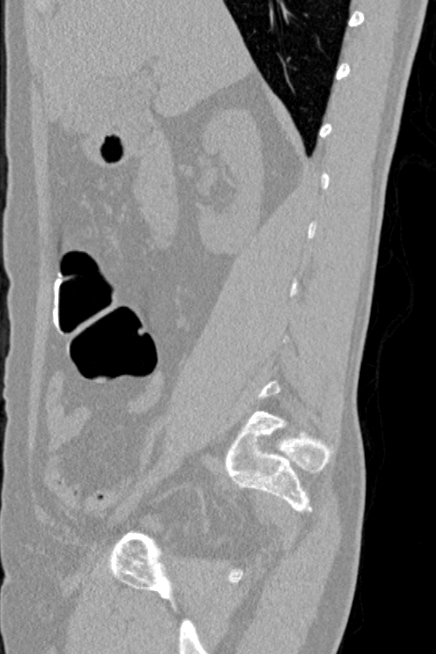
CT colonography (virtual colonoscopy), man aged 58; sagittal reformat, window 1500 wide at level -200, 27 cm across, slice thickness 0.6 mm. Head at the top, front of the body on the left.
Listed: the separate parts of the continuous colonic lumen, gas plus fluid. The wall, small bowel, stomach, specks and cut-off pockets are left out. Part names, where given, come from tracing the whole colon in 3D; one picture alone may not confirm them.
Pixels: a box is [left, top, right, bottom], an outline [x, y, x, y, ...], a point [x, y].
Position: prone (lying on the front), as the fluid layers on the anterior side.
The plane lies 4 cm right of the midline. 2 separate pieces of colon lumen.
1. Colonic loop: [53, 251, 111, 332]; 3.1 cm wide; about 10% fluid, tagged bright, near 690 HU, fluid at [53, 272, 65, 328].
2. Colonic loop: [70, 307, 156, 377]; 3.5 cm wide; gas only.